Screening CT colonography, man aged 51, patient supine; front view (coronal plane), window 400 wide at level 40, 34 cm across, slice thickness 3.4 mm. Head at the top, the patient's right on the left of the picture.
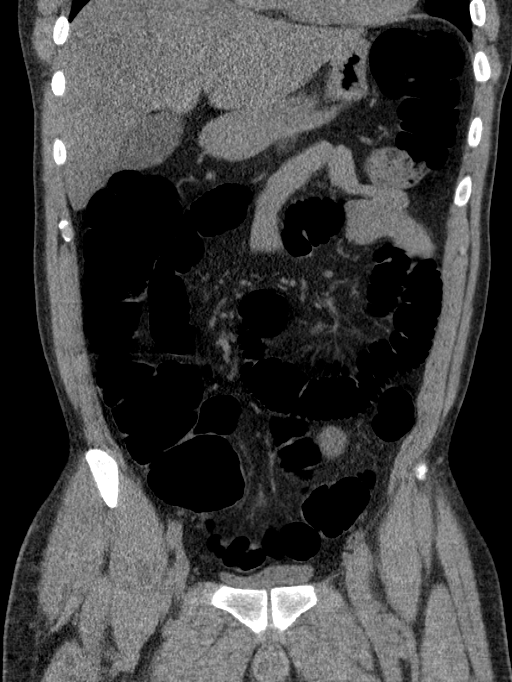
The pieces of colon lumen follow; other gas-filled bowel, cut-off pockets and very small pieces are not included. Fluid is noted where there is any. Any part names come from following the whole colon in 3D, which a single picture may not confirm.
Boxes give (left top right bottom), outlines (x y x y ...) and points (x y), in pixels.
10 separate pieces of colon lumen.
| Part | Side | Place | Width |
| --- | --- | --- | --- |
| ascending colon | on the patient's right | (85 290 110 300) | 0.6 cm |
| ascending colon near the hepatic flexure | on the patient's right | (86 171 180 297) | 4.4 cm |
| ascending colon | on the patient's right | (86 304 138 351) | 2.0 cm |
| cecum-ascending junction | on the patient's right | outline (168 362 186 365 198 374 201 391 188 409 195 418 173 442 141 462 127 442 134 434 121 429 115 414 132 393 122 393 108 404 107 388 100 385 98 377 136 364 144 365 146 374 154 380 160 375 161 365) | 4.2 cm |
| ascending colon | on the patient's right | (100 355 125 366) | 0.5 cm |
| cecum | on the patient's right | (149 437 242 510) | 4.6 cm |
| sigmoid colon | on the patient's left | (291 440 313 464) | 1.3 cm |
| sigmoid colon | on the patient's left | outline (347 478 355 478 366 489 367 497 351 522 346 526 341 525 338 528 340 531 331 536 322 526 316 526 310 522 306 517 304 505 306 502 307 510 312 511 316 505 313 494 317 489 323 487 324 491 329 493) | 2.4 cm |
| left colic (splenic) flexure running into the transverse colon | on the patient's left | outline (395 30 421 39 427 39 433 32 444 33 460 51 460 66 446 79 454 82 456 94 450 108 454 112 452 136 439 160 432 164 427 157 414 157 397 143 401 133 418 135 404 128 409 120 401 116 401 110 410 100 427 99 411 92 422 77 411 67 396 68 400 91 391 94 372 69 373 46 385 33) | 3.0 cm |
| sigmoid-descending junction | on the patient's left | outline (395 389 400 390 408 396 411 413 404 420 403 425 405 430 396 438 388 439 380 436 375 430 374 421 380 420 389 423 389 420 382 410 382 402 384 395 390 390) | 1.9 cm |